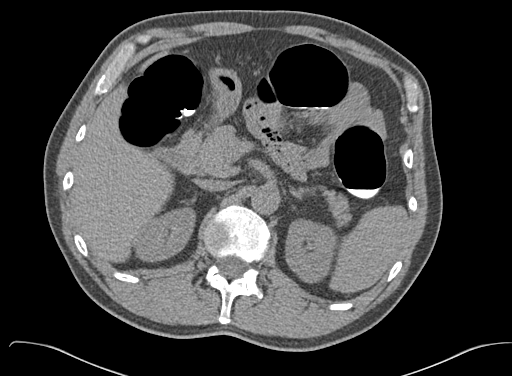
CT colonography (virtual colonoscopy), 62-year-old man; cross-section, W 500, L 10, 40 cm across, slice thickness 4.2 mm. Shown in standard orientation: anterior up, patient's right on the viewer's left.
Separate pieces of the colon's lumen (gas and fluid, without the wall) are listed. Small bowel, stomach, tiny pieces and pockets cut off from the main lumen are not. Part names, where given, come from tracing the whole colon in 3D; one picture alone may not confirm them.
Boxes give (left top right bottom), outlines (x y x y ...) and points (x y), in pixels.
The fluid lies against the back wall of the bowel, so the patient is supine.
Height: about 14 cm above the iliac crests. Colon lumen: 4 pieces.
1. Right colic (hepatic) flexure, on the patient's right: (121 56 200 145); 4.2 cm wide; a little fluid, contrast-tagged, about 900 HU, up to 6 mm deep, fluid at (181 107 194 114).
2. Transverse colon, near the midline: (260 80 272 99); 0.7 cm wide; no fluid.
3. Transverse colon, on the patient's left: (271 45 346 105); 4.7 cm wide; gas-filled, no fluid.
4. Descending colon near the left colic (splenic) flexure, on the patient's left: (335 128 384 196); 3.8 cm wide; fluid fills about 5%, tagged (930 HU), up to 8 mm deep, fluid at (348 187 377 196).